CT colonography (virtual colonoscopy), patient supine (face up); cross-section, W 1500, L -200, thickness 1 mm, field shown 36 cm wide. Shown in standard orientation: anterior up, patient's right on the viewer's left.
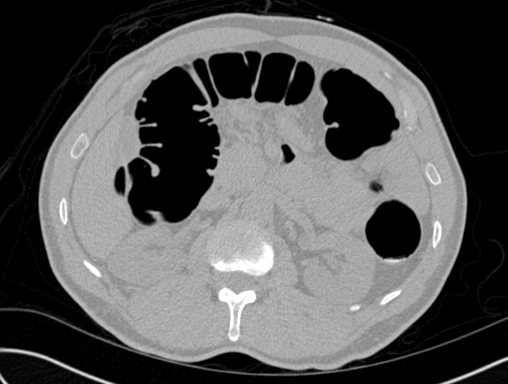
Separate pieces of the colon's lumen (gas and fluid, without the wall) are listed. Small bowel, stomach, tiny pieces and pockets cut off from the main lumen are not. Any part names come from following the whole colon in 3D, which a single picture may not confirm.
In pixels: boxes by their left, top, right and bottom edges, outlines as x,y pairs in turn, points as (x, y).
The slice lies about 9 cm above the top of the iliac crests. The open lumen of the colon shows in 8 places.
1. Ascending colon, on the patient's right: (l=115, t=168, r=124, b=192); 0.7 cm wide; filled with gas.
2. Stretch from the transverse colon to the ascending colon, on the patient's right: (l=129, t=67, r=219, b=222); 3.6 cm wide; no fluid.
3. Transverse colon, near the midline: outline (198,59,201,59,204,62,209,81,217,97,217,103,213,106,209,93,194,66,194,62); 0.8 cm wide; gas-filled, no fluid.
4. Transverse colon, near the midline: (l=209, t=52, r=260, b=98); 2.6 cm wide; no fluid.
5. Transverse colon, near the midline: (l=255, t=53, r=294, b=101); 2.0 cm wide; gas only.
6. Transverse colon, on the patient's left: outline (299,62,305,62,312,69,312,85,308,94,302,101,286,104,285,101,288,88,294,78); 1.4 cm wide; gas-filled, no fluid.
7. Transverse colon, on the patient's left: (l=321, t=69, r=398, b=159); 3.9 cm wide; gas only.
8. Descending colon, on the patient's left: (l=366, t=201, r=419, b=263); 3.6 cm wide; fluid fills about 5%, up to 5 mm deep, fluid at (l=384, t=257, r=402, b=263).
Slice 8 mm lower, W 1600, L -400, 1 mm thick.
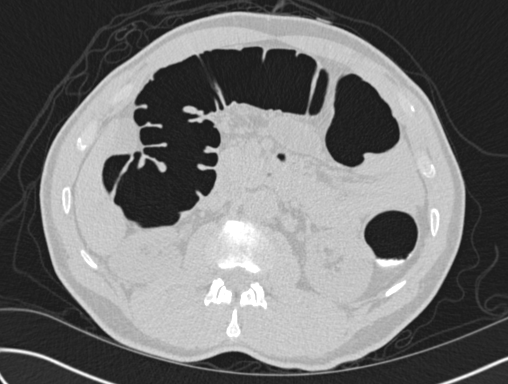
The open lumen of the colon shows in 5 places.
1. Ascending colon, on the patient's right: outline (120,155,129,156,121,167,109,191,106,188,103,179,103,170,105,163,110,157); 1.2 cm wide; filled with gas.
2. Stretch from the transverse colon to the ascending colon, across the midline: outline (251,47,261,48,262,62,272,49,294,50,296,57,315,62,304,113,235,100,227,104,214,80,221,109,215,97,215,110,206,113,190,104,181,108,197,116,189,123,210,121,219,134,217,146,202,150,216,154,215,164,196,164,214,171,212,187,205,195,195,189,198,199,178,211,172,224,142,226,128,218,114,199,134,154,140,154,137,169,146,159,160,173,167,169,144,152,168,144,142,142,142,128,163,125,136,122,135,111,148,107,136,104,138,95,160,69,194,55,200,60,206,51); 3.8 cm wide; gas-filled, no fluid.
3. Transverse colon, on the patient's left: outline (321,70,323,70,326,73,327,77,323,100,319,110,316,113,311,114,309,112,309,108); 0.8 cm wide; no fluid.
4. Transverse colon, on the patient's left: (l=326, t=74, r=398, b=166); 4.1 cm wide; gas-filled, no fluid.
5. Descending colon, on the patient's left: (l=365, t=211, r=416, b=265); 3.4 cm wide; fluid fills about 10%, contrast-tagged, about 500 HU, up to 6 mm deep, fluid at (l=377, t=257, r=403, b=265).
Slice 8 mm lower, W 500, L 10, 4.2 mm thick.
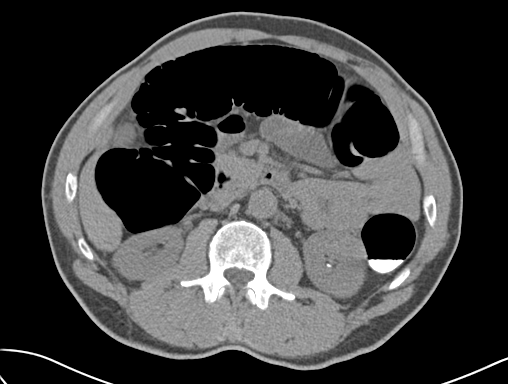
The open lumen of the colon shows in 3 places.
1. Stretch from the transverse colon to the ascending colon, across the midline: outline (254,46,302,51,330,63,336,74,324,111,338,81,342,84,331,114,323,124,312,124,287,116,280,105,276,112,272,107,259,114,244,100,236,104,233,96,228,110,208,119,198,117,196,109,192,116,185,105,174,106,171,111,182,117,176,123,200,124,214,133,212,145,190,144,210,151,211,160,186,159,211,166,212,183,202,191,180,171,199,194,180,218,129,229,100,190,96,176,102,156,135,150,135,162,147,149,152,160,176,168,171,158,155,153,173,143,152,143,146,134,168,125,143,125,139,116,151,111,133,107,142,85,151,85,147,75,206,49); 4.8 cm wide; no fluid.
2. Transverse colon, on the patient's left: outline (373,96,377,96,393,121,397,132,396,143,384,153,368,155,356,147,354,139,350,136,346,150,350,155,361,159,354,164,345,163,340,159,337,147,341,128,348,122,346,116,354,104); 3.1 cm wide; no fluid.
3. Descending colon, on the patient's left: (l=362, t=215, r=413, b=272); 3.3 cm wide; 15% of it is fluid, tagged (610 HU), up to 11 mm deep, fluid at (l=369, t=257, r=402, b=272).